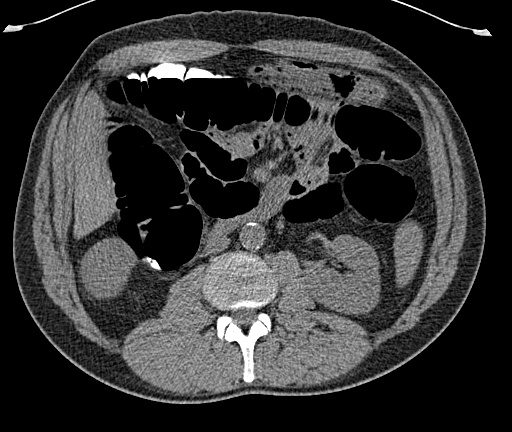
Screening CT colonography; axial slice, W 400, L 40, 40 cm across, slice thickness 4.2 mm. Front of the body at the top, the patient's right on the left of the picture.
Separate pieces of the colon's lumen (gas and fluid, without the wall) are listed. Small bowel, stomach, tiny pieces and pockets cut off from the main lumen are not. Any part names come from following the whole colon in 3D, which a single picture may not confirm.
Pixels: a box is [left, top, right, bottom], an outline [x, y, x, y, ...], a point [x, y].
Patient prone (lying on the front): fluid settles along the front wall.
The slice lies about 7 cm above the top of the iliac crests. The open lumen of the colon shows in 9 places.
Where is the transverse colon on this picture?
On the patient's right, [111, 86, 123, 100], 0.7 cm wide, no fluid; transverse colon running into the hepatic flexure, on the patient's right, [111, 126, 149, 149], 1.6 cm wide, no fluid; on the patient's right, outline [162, 64, 229, 76, 245, 85, 247, 97, 255, 85, 260, 101, 263, 91, 271, 91, 269, 116, 262, 119, 256, 115, 227, 127, 220, 127, 215, 121, 212, 124, 208, 117, 205, 127, 199, 129, 186, 124, 187, 113, 182, 108, 181, 114, 173, 113, 174, 119, 165, 120, 147, 105, 141, 80, 139, 103, 129, 98, 125, 88, 131, 75, 141, 77], 3.8 cm wide, about 15% fluid, tagged (720 HU), fluid at [129, 64, 229, 83]; on the patient's left, [274, 96, 285, 118], 0.6 cm wide, filled with gas; on the patient's left, [286, 98, 307, 122], 1.6 cm wide, gas only; on the patient's left, [336, 106, 419, 159], 3.2 cm wide, no fluid.
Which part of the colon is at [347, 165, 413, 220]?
Descending colon, 3.6 cm wide, gas-filled, no fluid.
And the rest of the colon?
Hepatic flexure, on the patient's right, outline [153, 145, 158, 148, 153, 153, 168, 156, 181, 178, 182, 189, 174, 194, 186, 198, 163, 209, 179, 215, 191, 206, 200, 217, 195, 251, 187, 260, 169, 268, 162, 267, 146, 252, 147, 246, 152, 251, 155, 248, 154, 240, 148, 236, 152, 229, 148, 224, 155, 216, 124, 216, 122, 211, 130, 206, 119, 207, 117, 203, 129, 195, 117, 193, 114, 154], 4.2 cm wide, gas-filled; some tagged residue lies along the wall.
Ascending colon near the hepatic flexure, on the patient's right, outline [121, 224, 125, 224, 127, 226, 130, 225, 135, 228, 139, 241, 140, 254, 135, 247, 121, 234], 1.1 cm wide, filled with gas.